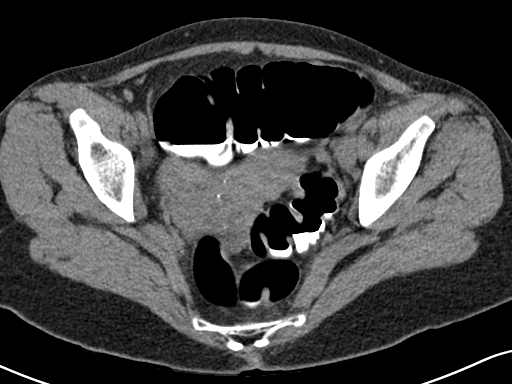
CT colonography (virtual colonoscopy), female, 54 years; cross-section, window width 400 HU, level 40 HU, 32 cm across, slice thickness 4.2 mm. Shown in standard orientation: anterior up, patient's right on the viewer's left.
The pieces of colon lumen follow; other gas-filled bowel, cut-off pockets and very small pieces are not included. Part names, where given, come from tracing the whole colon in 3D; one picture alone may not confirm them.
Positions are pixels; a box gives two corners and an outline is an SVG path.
The fluid lies against the posterior wall of the bowel, so the patient is supine (lying on the back).
Level: about 11 cm below the top of the iliac crests. 5 separate pieces of colon lumen.
1. Colon, across the midline: outline M277 63H290L292 71L298 64H306L339 69L357 77L355 107L344 118L338 113L331 130L304 141L288 138L289 132L284 128L277 144H262L263 131L257 123L254 131L258 144L247 152L234 144L235 118L229 108L224 109L221 112L226 143L214 162L198 154L176 153L159 142L157 107L182 78L200 81L204 87L200 94L219 110L217 73L227 70L233 75L234 92L239 97L241 71L248 67L258 69L259 90L264 92L265 67Z; 4.2 cm wide; 10% of it is fluid, tagged bright, near 620 HU, fluid at x1=286 y1=134 x2=311 y2=141, x1=159 y1=138 x2=226 y2=162, x1=233 y1=138 x2=258 y2=152 and x1=261 y1=138 x2=279 y2=144.
2. Colon, on the patient's right: x1=196 y1=241 x2=230 y2=300; 2.0 cm wide; no fluid.
3. Colon, near the midline: x1=244 y1=262 x2=296 y2=298; 1.7 cm wide; filled with gas.
4. Colon, near the midline: x1=252 y1=233 x2=263 y2=253; 0.6 cm wide; gas only.
5. Colon, near the midline: outline M302 177L322 183L332 181L336 189L332 197L334 208L323 210L318 215V227L321 226L322 229L304 249L296 248L294 232L288 231L284 233L283 239L289 253L274 254L269 236L257 222L262 217L270 220L273 208H283L294 222L302 227L305 215L293 205L295 201L304 203L308 199V192L301 183Z; 1.6 cm wide; 20% of it is fluid, tagged bright, near 1150 HU, up to 15 mm deep, fluid at x1=293 y1=226 x2=322 y2=250 and x1=271 y1=247 x2=289 y2=255.